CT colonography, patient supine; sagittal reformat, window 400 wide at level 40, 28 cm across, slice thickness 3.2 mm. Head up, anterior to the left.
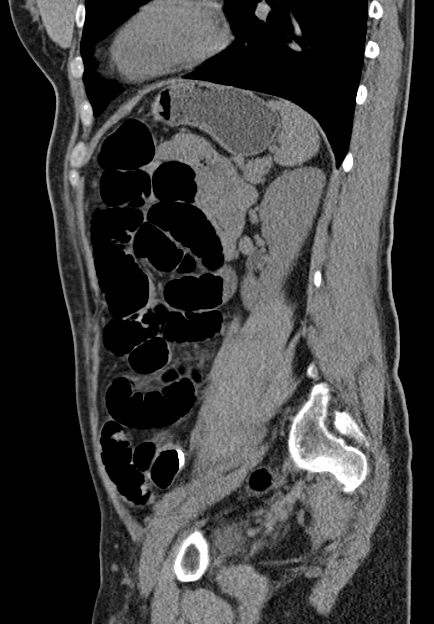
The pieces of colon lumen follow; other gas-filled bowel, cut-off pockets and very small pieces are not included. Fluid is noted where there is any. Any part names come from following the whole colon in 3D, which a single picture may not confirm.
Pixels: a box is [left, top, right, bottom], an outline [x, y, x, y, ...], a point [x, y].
The plane lies 5 cm left of the midline. The open lumen of the colon shows in 3 places.
1. Colonic loop: [104, 121, 153, 167]; 2.5 cm wide.
2. Colonic loop: [135, 445, 151, 467]; 0.9 cm wide.
3. Colonic loop: [153, 451, 177, 486]; 1.3 cm wide; gas, with bright residue at its wall.